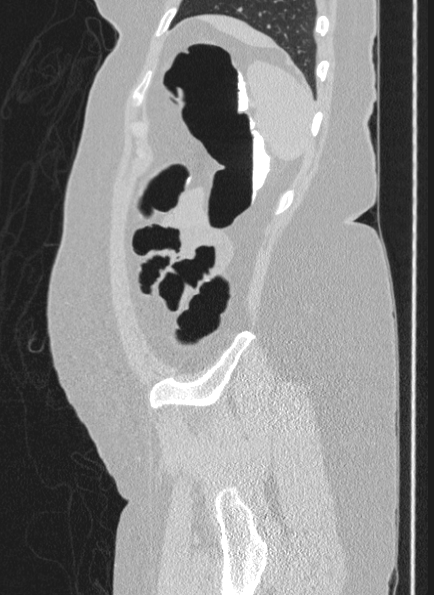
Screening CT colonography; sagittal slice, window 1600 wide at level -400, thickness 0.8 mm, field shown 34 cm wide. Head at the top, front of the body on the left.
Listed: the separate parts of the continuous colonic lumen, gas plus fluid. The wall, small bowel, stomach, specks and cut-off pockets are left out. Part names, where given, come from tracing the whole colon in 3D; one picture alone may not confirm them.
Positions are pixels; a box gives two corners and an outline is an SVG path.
The fluid lies against the posterior wall of the bowel, so the patient is supine.
The plane lies 11 cm left of the midline. The open lumen of the colon shows in 3 places.
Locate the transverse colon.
Outline M174 165L182 166L187 172L182 191L177 195L175 205L165 211L152 206L149 214H146L141 209V205L149 184L163 171Z, 2.5 cm wide, no fluid.
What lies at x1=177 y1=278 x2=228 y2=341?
Descending colon near the sigmoid colon, 2.5 cm wide, gas only.
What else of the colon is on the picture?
Descending colon running into the splenic flexure, outline M199 44L224 50L231 66L241 73L247 108L236 113L251 118L269 159L268 171L254 199L224 226L211 224L209 201L215 174L226 166L208 152L185 122L184 90L176 86L175 94L164 83L178 54H188L189 47Z, 4.7 cm wide, about 15% fluid, tagged bright, near 1370 HU, fluid at x1=236 y1=73 x2=247 y2=111 and x1=248 y1=118 x2=269 y2=200.